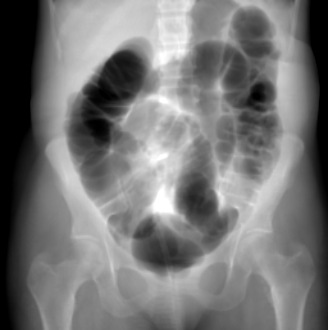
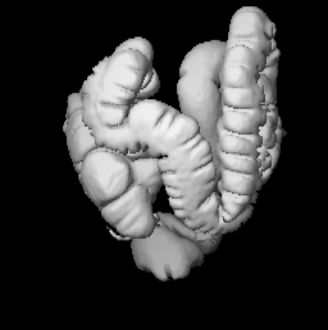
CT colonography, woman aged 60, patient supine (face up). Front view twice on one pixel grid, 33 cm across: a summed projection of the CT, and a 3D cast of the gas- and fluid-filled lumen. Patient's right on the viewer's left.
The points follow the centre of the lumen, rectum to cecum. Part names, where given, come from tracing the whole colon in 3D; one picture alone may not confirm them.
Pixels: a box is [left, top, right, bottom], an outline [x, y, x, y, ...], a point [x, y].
Rectum: [162, 272] to [151, 253] to [166, 235] to [184, 234].
Rectosigmoid region: [184, 234] to [204, 218] to [197, 191].
Sigmoid colon: [197, 191] to [206, 162] to [211, 130] to [198, 98] to [204, 65] to [230, 63] to [247, 90] to [267, 113] to [260, 140] to [257, 150].
Junction of the sigmoid and descending colon: [257, 150] to [254, 170] to [273, 145] to [275, 129].
Descending colon: [275, 129] to [247, 141] to [247, 110] to [264, 92] to [264, 58] to [254, 33].
Splenic flexure: [254, 33] to [249, 27] to [244, 61].
Transverse colon: [244, 61] to [244, 97] to [239, 135] to [241, 174] to [233, 212] to [201, 210] to [191, 178] to [181, 142] to [147, 127] to [112, 133] to [105, 97] to [128, 66] to [135, 67].
Hepatic flexure: [135, 67] to [129, 76] to [111, 98].
Ascending colon: [111, 98] to [93, 127] to [90, 144] to [99, 160].
Upper cecum or lowest ascending colon: [99, 160] to [114, 179].
Cecum: [114, 179] to [131, 210] to [132, 215].
Centerline length 161 cm. Gas 2,090 mL, fluid under 10 mL. Widest in the rectum, 4.2 cm. The splenic flexure is 11 cm and the hepatic flexure 5 cm above the top of the iliac crests. The transverse colon reaches down to 9 cm below the top of the iliac crests. The sigmoid colon loops up to 7 cm above the top of the iliac crests.